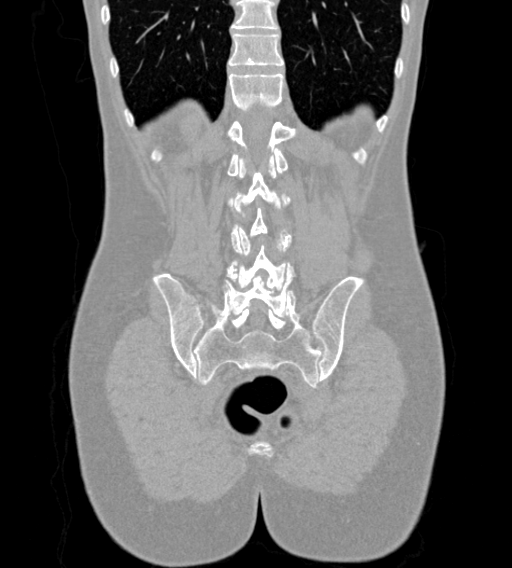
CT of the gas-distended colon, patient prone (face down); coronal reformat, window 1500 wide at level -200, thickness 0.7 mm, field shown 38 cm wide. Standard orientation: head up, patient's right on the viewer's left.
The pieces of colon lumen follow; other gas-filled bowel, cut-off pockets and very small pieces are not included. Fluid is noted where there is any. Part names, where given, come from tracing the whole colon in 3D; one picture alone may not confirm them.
Boxes give (left top right bottom), outlines (x y x y ...) and points (x y), in pixels.
Colon lumen: one piece.
1. Sigmoid colon, near the midline: outline (265 376 278 379 284 386 286 395 276 409 269 413 260 412 242 403 241 409 256 418 258 425 251 432 239 431 231 424 226 413 227 404 236 389 253 382 257 377); 2.6 cm wide.